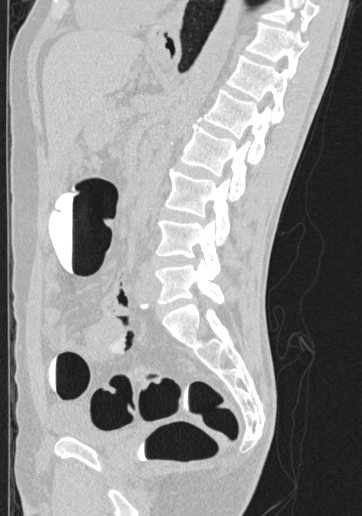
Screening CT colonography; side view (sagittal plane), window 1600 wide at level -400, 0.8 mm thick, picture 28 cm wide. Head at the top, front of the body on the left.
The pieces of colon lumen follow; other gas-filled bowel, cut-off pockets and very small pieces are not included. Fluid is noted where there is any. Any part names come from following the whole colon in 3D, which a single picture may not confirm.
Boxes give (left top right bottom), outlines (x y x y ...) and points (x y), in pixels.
Position: prone (lying on the front), as the fluid layers on the front side.
The plane lies 2 cm left of the midline. Colon lumen: 6 pieces.
Transverse colon at (48 178 117 275): 4.4 cm wide, about 30% fluid, tagged (950 HU), up to 23 mm deep, fluid at (48 192 77 272). Sigmoid colon at (50 352 89 399): 3.1 cm wide, fluid fills about 15%, tagged bright, near 700 HU, up to 7 mm deep, fluid at (50 359 58 395). Sigmoid colon at (91 376 133 429): 2.8 cm wide. Sigmoid colon at (139 378 179 420): 2.6 cm wide. Rectum at (139 422 217 461): 3.0 cm wide, 5% of it is fluid, contrast-tagged, about 750 HU, up to 6 mm deep, fluid at (139 442 146 460). Rectum near the sigmoid colon at outline (195 382 206 384 222 398 222 401 215 406 217 409 228 410 233 415 237 424 235 438 232 439 222 431 209 426 205 423 200 413 191 411 189 391 191 384): 2.1 cm wide, gas, with bright residue at its wall.